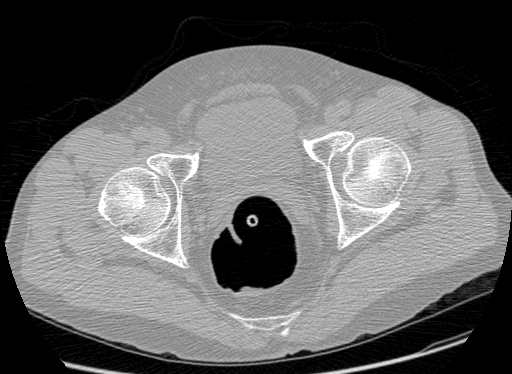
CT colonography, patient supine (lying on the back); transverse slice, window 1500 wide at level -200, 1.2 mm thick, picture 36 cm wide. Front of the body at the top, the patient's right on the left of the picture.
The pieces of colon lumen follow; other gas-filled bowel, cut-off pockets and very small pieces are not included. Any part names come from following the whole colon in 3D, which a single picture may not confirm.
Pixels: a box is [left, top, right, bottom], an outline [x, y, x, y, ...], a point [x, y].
Height: about 13 cm below the iliac crests. Colon lumen: one piece.
1. Rectum, near the midline: [211, 197, 295, 291]; 4.0 cm wide; filled with gas.